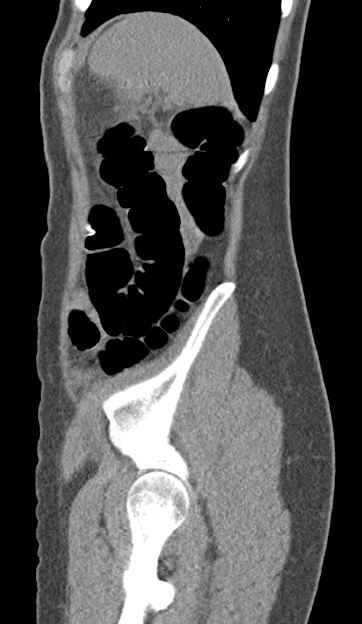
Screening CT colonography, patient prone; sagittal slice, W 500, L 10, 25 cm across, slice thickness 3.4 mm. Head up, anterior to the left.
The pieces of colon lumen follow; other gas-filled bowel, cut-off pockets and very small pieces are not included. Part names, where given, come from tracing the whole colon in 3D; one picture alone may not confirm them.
Pixels: a box is [left, top, right, bottom], an outline [x, y, x, y, ...], a point [x, y].
The plane lies 10 cm left of the midline. The open lumen of the colon shows in 6 places.
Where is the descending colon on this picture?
Outline [211, 109, 224, 111, 240, 132, 239, 142, 234, 145, 235, 157, 219, 183, 223, 196, 218, 214, 220, 225, 214, 232, 204, 230, 184, 192, 190, 182, 184, 173, 185, 166, 196, 152, 207, 152, 202, 146, 209, 139, 203, 137, 190, 145, 178, 135, 174, 123, 179, 115], 2.5 cm wide, gas only.
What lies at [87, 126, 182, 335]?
Transverse colon near the left colic (splenic) flexure, 2.7 cm wide, gas only.
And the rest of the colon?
Transverse colon, [86, 207, 120, 248], 1.5 cm wide, gas-filled; some tagged residue lies along the wall.
Junction of the sigmoid and descending colon, outline [129, 340, 141, 343, 145, 349, 144, 353, 138, 356, 136, 360, 131, 360, 128, 364, 120, 364, 119, 368, 117, 369, 111, 371, 106, 369, 104, 355, 108, 354, 109, 345, 113, 342, 124, 342], 1.6 cm wide, filled with gas.
Junction of the sigmoid and descending colon, [147, 328, 165, 344], 1.1 cm wide, gas only.
Junction of the sigmoid and descending colon, [184, 273, 200, 299], 1.1 cm wide, gas only.